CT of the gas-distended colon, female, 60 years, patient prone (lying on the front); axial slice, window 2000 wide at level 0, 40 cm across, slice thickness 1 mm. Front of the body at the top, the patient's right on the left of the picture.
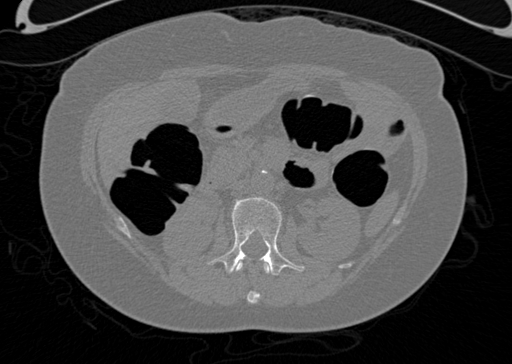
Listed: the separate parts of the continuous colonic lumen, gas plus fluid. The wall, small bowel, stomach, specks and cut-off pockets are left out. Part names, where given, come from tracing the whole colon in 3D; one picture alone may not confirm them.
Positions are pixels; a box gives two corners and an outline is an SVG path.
The slice lies about 8 cm above the top of the iliac crests. The open lumen of the colon shows in 4 places.
| Part | Side | Place | Width | Content |
| --- | --- | --- | --- | --- |
| right colic (hepatic) flexure | on the patient's right | outline M164 124L184 126L195 136L201 168L196 184H173L187 195L181 202L168 196L174 211L159 232L147 234L116 206L110 191L114 181L124 178L131 169L159 176L150 166L149 158L141 166L132 164L131 156L139 140L144 141Z | 3.8 cm | gas only |
| transverse colon near the splenic flexure | on the patient's left | x1=282 y1=98 x2=350 y2=151 | 3.0 cm | no fluid |
| descending colon | on the patient's left | x1=333 y1=151 x2=387 y2=205 | 3.7 cm | gas-filled, no fluid |
| transverse colon near the splenic flexure | on the patient's left | x1=350 y1=116 x2=361 y2=137 | 0.6 cm | filled with gas |